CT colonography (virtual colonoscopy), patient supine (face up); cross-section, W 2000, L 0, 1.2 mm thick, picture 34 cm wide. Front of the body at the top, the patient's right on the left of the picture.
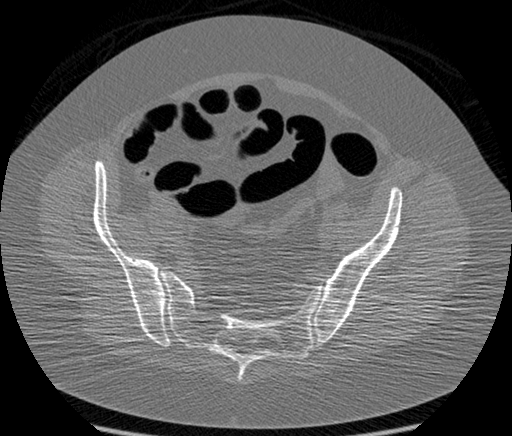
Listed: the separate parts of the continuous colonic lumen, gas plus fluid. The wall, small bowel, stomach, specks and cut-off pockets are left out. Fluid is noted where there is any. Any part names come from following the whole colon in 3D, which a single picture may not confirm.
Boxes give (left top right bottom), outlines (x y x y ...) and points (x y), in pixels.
Height: about 8 cm below the iliac crests. Colon lumen: one piece.
1. Junction of the sigmoid and descending colon, on the patient's left: (332 134 376 175); 2.3 cm wide.